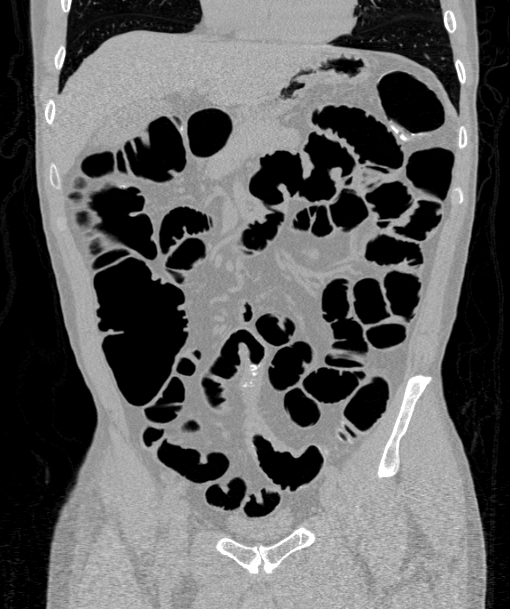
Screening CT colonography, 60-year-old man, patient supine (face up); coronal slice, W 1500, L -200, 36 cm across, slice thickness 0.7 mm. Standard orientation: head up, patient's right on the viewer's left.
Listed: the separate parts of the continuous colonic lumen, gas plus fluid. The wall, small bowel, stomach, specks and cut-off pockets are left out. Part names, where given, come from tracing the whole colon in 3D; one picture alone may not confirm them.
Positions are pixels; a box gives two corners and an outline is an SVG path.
Colon lumen: 12 pieces.
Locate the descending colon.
On the patient's left, x1=406 y1=148 x2=453 y2=199, 2.8 cm wide, gas-filled, no fluid.
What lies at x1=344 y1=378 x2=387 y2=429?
Sigmoid-descending junction, 2.2 cm wide, no fluid.
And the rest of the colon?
Hepatic flexure, on the patient's right, x1=82 y1=152 x2=113 y2=176, 1.5 cm wide, no fluid.
Transverse colon, on the patient's right, outline M111 188H136L139 191L135 195L142 196L141 210L129 211L127 215L135 217L145 214L148 217L152 229L149 240L153 242L156 250L152 259L98 226L103 219L91 206L92 196Z, 2.3 cm wide, gas only.
Ascending colon, on the patient's right, x1=94 y1=251 x2=128 y2=267, 0.8 cm wide, gas-filled, no fluid.
Cecum near the ascending colon, on the patient's right, x1=94 y1=258 x2=187 y2=404, 4.4 cm wide, filled with gas.
Hepatic flexure, on the patient's right, x1=117 y1=151 x2=125 y2=171, 0.5 cm wide, no fluid.
Transverse colon running into the hepatic flexure, on the patient's right, outline M163 116L179 133L185 162L180 171L174 168L166 171L171 176L169 179L155 180L134 173L125 146L129 142L135 156L138 152L136 138L144 147L149 148L151 144L149 124Z, 2.5 cm wide, gas only.
Sigmoid colon, on the patient's right, outline M205 379H208L219 384L216 387L221 390L217 393V397L222 398L223 400L218 404H213L210 401L209 396L206 392V388L202 383Z, 0.8 cm wide, gas-filled, no fluid.
Sigmoid colon, near the midline, outline M240 330L246 331L258 342L263 349V355L257 363H254L250 357V349L247 344L241 340L237 343L236 353L239 363L233 365L235 372L228 378L212 372V367L218 358L222 356L221 350L225 343L233 333Z, 1.4 cm wide, gas-filled, no fluid.
Sigmoid colon, near the midline, outline M254 437H262L270 444L274 452L289 453L295 459L305 453L310 446H314L322 458L318 471L309 481L299 484L293 490L289 484L282 488L268 476L260 465Z, 2.1 cm wide, filled with gas.
Splenic flexure, on the patient's left, x1=378 y1=72 x2=443 y2=132, 3.2 cm wide, no fluid.